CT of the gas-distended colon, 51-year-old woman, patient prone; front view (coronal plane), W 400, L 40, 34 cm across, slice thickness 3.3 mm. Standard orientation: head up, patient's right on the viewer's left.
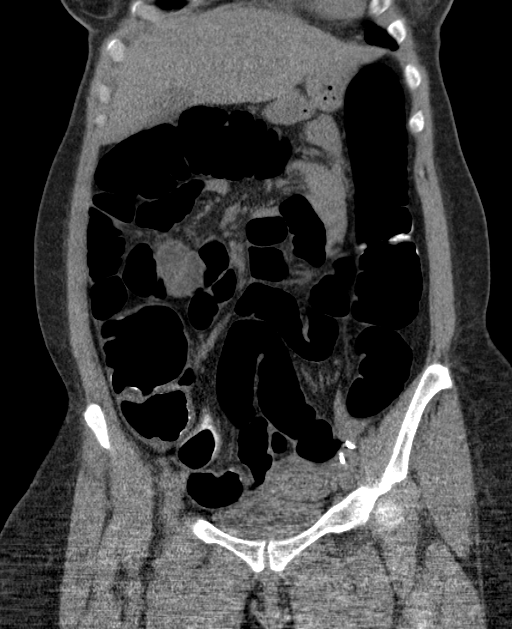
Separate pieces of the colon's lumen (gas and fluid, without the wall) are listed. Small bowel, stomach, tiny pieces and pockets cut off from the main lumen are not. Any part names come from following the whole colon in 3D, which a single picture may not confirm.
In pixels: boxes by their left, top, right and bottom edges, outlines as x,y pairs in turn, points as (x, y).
9 separate pieces of colon lumen.
1. Transverse colon, on the patient's right: outline (200,108,221,111,225,118,219,126,223,129,232,125,235,113,249,115,253,131,258,122,262,123,264,136,272,133,282,145,285,154,281,167,267,175,258,175,256,167,249,174,247,161,240,178,234,179,225,173,213,174,213,167,207,173,202,166,194,172,184,152,179,157,188,174,177,178,168,170,166,174,174,184,160,194,128,194,99,184,100,164,117,146,160,127,179,128,184,114); 3.7 cm wide; gas only.
2. Cecum near the ascending colon, on the patient's right: (l=106, t=308, r=185, b=391); 4.5 cm wide; no fluid.
3. Cecum, on the patient's right: (l=123, t=392, r=185, b=439); 2.6 cm wide; no fluid.
4. Sigmoid colon, near the midline: outline (241,321,262,323,275,335,302,403,313,412,295,435,279,428,261,404,261,369,268,355,265,350,257,351,253,358,247,403,250,415,239,422,223,403,220,365,229,333); 2.7 cm wide; gas only.
5. Sigmoid colon, on the patient's left: (l=298, t=422, r=332, b=459); 1.8 cm wide; gas only.
6. Transverse colon, on the patient's left: (l=340, t=262, r=350, b=278); 0.7 cm wide; gas-filled, no fluid.
7. Left colic (splenic) flexure running into the transverse colon, on the patient's left: (l=347, t=67, r=409, b=240); 3.7 cm wide; no fluid.
8. Sigmoid-descending junction, on the patient's left: (l=350, t=328, r=409, b=415); 2.7 cm wide; gas only.
9. Transverse colon, on the patient's left: (l=355, t=244, r=420, b=326); 3.9 cm wide; gas-filled, no fluid.